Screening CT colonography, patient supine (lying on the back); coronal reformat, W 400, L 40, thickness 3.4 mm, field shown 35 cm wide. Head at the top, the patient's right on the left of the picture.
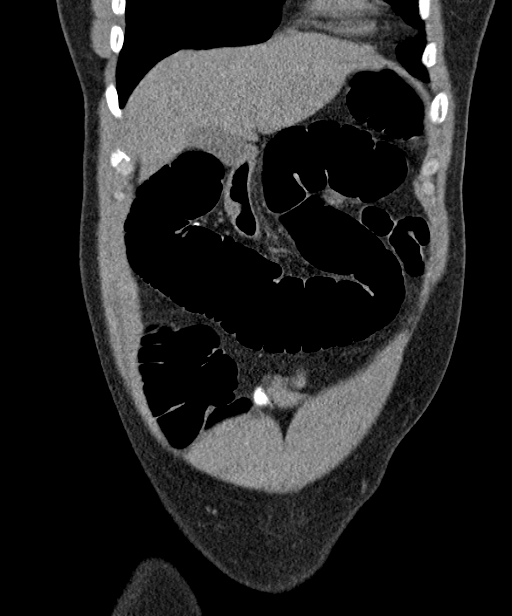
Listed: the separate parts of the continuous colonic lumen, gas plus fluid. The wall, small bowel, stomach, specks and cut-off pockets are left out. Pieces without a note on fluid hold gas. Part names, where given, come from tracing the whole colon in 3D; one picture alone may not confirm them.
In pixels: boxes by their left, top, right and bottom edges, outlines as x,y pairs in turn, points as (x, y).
Colon lumen: 4 pieces.
1. Transverse colon, across the midline: outline (188,153,216,160,220,190,208,210,181,218,187,223,172,231,174,237,185,239,199,227,218,235,221,244,229,238,278,266,272,285,300,280,305,292,312,279,336,286,352,282,374,299,374,290,355,272,325,270,301,251,284,218,315,198,318,211,329,207,354,220,397,262,403,293,392,318,361,339,351,334,343,344,270,350,263,341,254,348,226,329,222,318,193,311,144,279,129,258,127,220,137,213,132,207,140,187); 5.0 cm wide.
2. Cecum near the ascending colon, on the patient's right: outline (195,327,207,328,216,338,204,356,209,358,219,351,198,367,226,356,235,368,235,385,229,390,230,400,222,404,208,402,194,435,189,441,176,444,160,418,187,405,191,399,170,404,156,415,142,365,162,367,168,361,141,360,141,354,143,348,160,348,167,342,144,342,147,336,176,334); 2.9 cm wide.
3. Transverse colon, on the patient's left: (l=265, t=123, r=405, b=210); 3.4 cm wide.
4. Transverse colon, on the patient's left: (l=349, t=73, r=420, b=137); 3.1 cm wide.